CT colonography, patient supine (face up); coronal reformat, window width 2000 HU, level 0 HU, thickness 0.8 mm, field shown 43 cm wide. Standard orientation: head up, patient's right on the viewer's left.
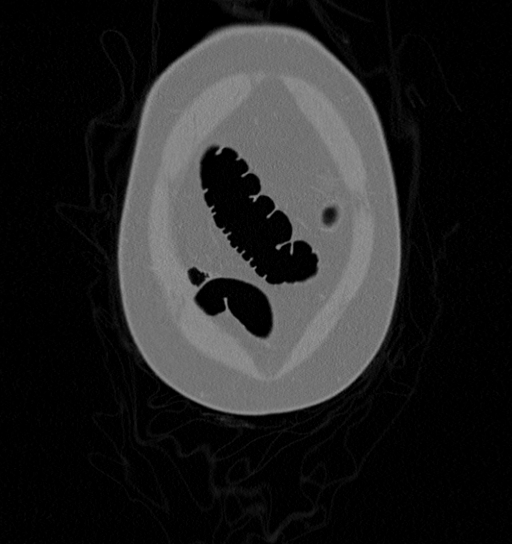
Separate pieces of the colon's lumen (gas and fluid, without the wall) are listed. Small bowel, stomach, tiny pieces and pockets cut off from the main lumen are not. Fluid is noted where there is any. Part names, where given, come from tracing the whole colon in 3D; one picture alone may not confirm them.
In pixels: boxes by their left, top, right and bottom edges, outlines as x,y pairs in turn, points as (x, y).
Colon lumen: 2 pieces.
1. Sigmoid colon, near the midline: outline (216,279,231,279,250,284,265,296,271,316,268,333,257,335,248,330,229,308,226,296,222,298,224,309,214,314,208,313,198,304,196,296,200,289); 2.9 cm wide.
2. Transverse colon, across the midline: outline (215,147,216,156,228,148,236,161,245,162,242,178,258,179,259,190,248,197,253,203,259,196,272,201,267,219,276,210,286,216,290,237,274,248,290,243,291,256,294,242,303,241,317,260,313,274,270,283,251,265,253,257,244,259,246,251,232,246,232,232,217,225,202,185,201,162); 3.3 cm wide.